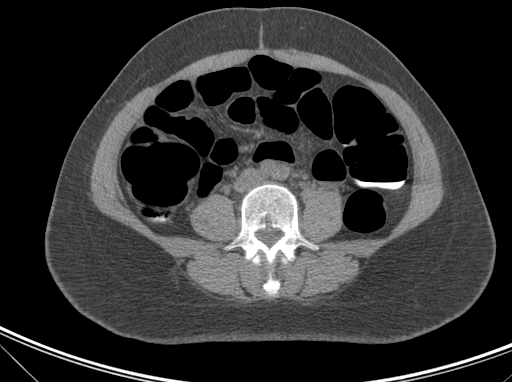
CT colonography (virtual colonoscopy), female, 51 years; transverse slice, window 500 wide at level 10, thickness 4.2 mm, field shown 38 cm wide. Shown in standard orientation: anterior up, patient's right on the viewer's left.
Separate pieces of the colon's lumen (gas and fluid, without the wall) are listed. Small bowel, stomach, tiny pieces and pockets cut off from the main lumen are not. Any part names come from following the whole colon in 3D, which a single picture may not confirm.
In pixels: boxes by their left, top, right and bottom edges, outlines as x,y pairs in turn, points as (x, y).
The fluid lies against the posterior wall of the bowel, so the patient is supine.
Level: about 2 cm above the top of the iliac crests. Colon lumen: 4 pieces.
1. Ascending colon near the cecum, on the patient's right: (l=122, t=144, r=198, b=204); 3.9 cm wide; filled with gas.
2. Upper cecum or lowest ascending colon, on the patient's right: (l=134, t=130, r=152, b=140); 0.8 cm wide; no fluid.
3. Transverse colon, on the patient's left: outline (346,87,368,92,383,108,383,115,389,115,395,123,395,128,379,138,401,137,390,145,402,148,405,156,403,183,398,187,361,185,351,173,350,169,361,160,347,162,344,153,361,142,355,135,345,142,339,138,334,104,337,93); 3.3 cm wide; 5% of it is fluid, tagged (540 HU), up to 9 mm deep, fluid at (l=357, t=177, r=403, b=188).
4. Descending colon, on the patient's left: (l=344, t=191, r=383, b=231); 2.5 cm wide; gas only.